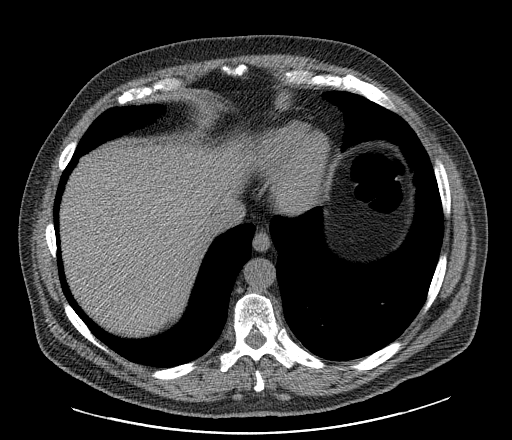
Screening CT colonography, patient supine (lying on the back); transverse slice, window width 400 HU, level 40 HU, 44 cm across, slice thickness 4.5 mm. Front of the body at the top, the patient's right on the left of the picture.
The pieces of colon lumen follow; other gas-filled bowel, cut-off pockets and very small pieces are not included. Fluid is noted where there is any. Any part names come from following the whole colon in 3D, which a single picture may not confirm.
In pixels: boxes by their left, top, right and bottom edges, outlines as x,y pairs in turn, points as (x, y).
Height: about 20 cm above the iliac crests. The open lumen of the colon shows in one place.
1. Loop of colon, on the patient's left: outline (366,156,374,156,379,159,391,177,391,185,396,191,397,196,395,197,398,199,397,203,390,208,379,207,373,203,383,192,368,200,359,197,357,194,357,189,363,181,355,179,353,176,354,168,357,160); 2.3 cm wide.
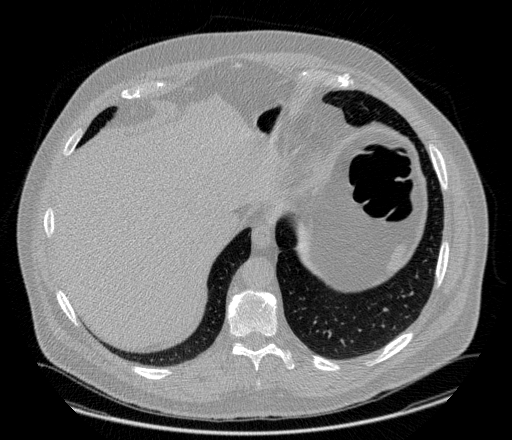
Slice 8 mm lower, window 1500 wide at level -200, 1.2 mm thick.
Colon lumen: one piece.
1. Loop of colon, on the patient's left: (l=349, t=145, r=411, b=220); 3.5 cm wide.
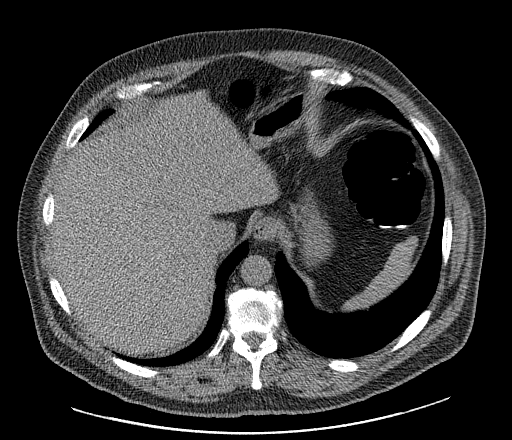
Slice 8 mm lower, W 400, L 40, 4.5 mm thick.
Colon lumen: 2 pieces.
1. Loop of colon, near the midline: (l=234, t=85, r=250, b=102); 1.2 cm wide.
2. Loop of colon, on the patient's left: (l=343, t=133, r=422, b=224); 3.7 cm wide; gas, with bright residue at its wall.